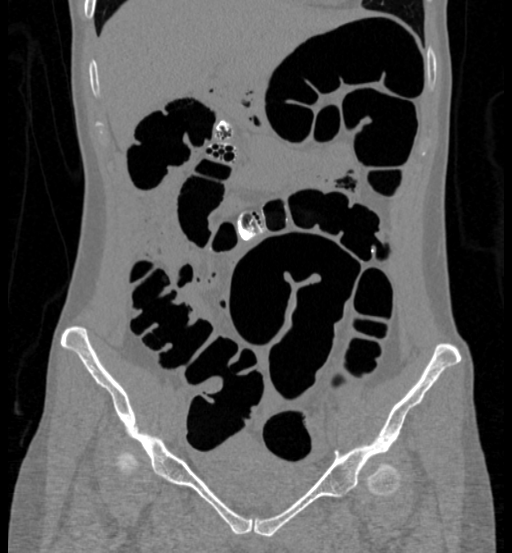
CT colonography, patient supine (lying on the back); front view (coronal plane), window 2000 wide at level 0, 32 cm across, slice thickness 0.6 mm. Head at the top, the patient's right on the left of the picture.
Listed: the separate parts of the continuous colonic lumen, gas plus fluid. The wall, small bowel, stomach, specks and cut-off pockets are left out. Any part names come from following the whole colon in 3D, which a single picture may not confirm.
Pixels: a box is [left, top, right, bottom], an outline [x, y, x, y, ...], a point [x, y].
18 separate pieces of colon lumen.
1. Hepatic flexure running into the ascending colon, on the patient's right: outline [183, 99, 197, 101, 213, 113, 209, 139, 204, 137, 202, 144, 194, 145, 184, 131, 181, 141, 189, 150, 187, 159, 180, 164, 167, 164, 166, 173, 155, 186, 136, 186, 129, 172, 128, 150, 142, 144, 135, 136, 138, 125, 156, 111, 166, 116, 169, 113, 166, 106]; 2.6 cm wide; filled with gas.
2. Ascending colon, on the patient's right: [131, 261, 151, 281]; 0.8 cm wide; gas-filled, no fluid.
3. Ascending colon near the cecum, on the patient's right: outline [158, 269, 163, 271, 168, 283, 157, 297, 162, 298, 174, 291, 175, 295, 169, 301, 171, 304, 188, 306, 186, 326, 192, 326, 198, 320, 207, 321, 211, 326, 208, 336, 186, 363, 170, 368, 160, 363, 160, 353, 171, 349, 173, 343, 167, 341, 159, 348, 152, 348, 143, 341, 159, 324, 153, 322, 140, 333, 131, 328, 131, 321, 143, 313, 141, 308, 134, 306, 133, 293]; 1.8 cm wide; no fluid.
4. Transverse colon near the hepatic flexure, on the patient's right: outline [192, 177, 222, 184, 221, 200, 206, 216, 206, 227, 210, 233, 204, 245, 214, 241, 223, 223, 229, 223, 236, 238, 236, 242, 229, 249, 218, 251, 210, 246, 200, 246, 190, 240, 183, 231, 179, 219, 178, 198, 182, 194, 183, 184]; 2.2 cm wide; a trace of fluid.
5. Cecum near the ascending colon, near the midline: outline [219, 337, 230, 339, 237, 347, 228, 358, 227, 367, 240, 359, 244, 349, 253, 353, 255, 363, 235, 374, 244, 376, 256, 371, 261, 375, 262, 391, 257, 404, 249, 407, 248, 418, 241, 417, 242, 427, 208, 450, 200, 450, 187, 438, 190, 407, 198, 396, 213, 405, 215, 399, 208, 394, 220, 392, 224, 379, 212, 374, 191, 383, 185, 373]; 2.5 cm wide; filled with gas.
6. Transverse colon near the hepatic flexure, on the patient's right: [196, 160, 229, 178]; 0.9 cm wide; filled with gas.
7. Transverse colon running into the hepatic flexure, on the patient's right: [207, 143, 239, 162]; 1.0 cm wide; part gas, part fluid.
8. Sigmoid colon, near the midline: outline [289, 233, 328, 239, 359, 264, 341, 316, 332, 324, 328, 354, 315, 370, 310, 386, 293, 397, 282, 395, 273, 383, 270, 352, 293, 327, 299, 289, 319, 283, 322, 276, 313, 272, 295, 281, 288, 270, 283, 271, 282, 278, 290, 291, 282, 323, 266, 342, 246, 340, 236, 328, 230, 310, 232, 278, 238, 262, 265, 239]; 3.6 cm wide; gas only.
9. Transverse colon, near the midline: outline [277, 200, 283, 204, 282, 208, 287, 218, 286, 224, 281, 228, 271, 229, 262, 219, 262, 228, 260, 231, 248, 240, 244, 240, 240, 233, 240, 225, 238, 224, 240, 215, 243, 212, 250, 212, 251, 214, 254, 212, 256, 215, 261, 215, 263, 213, 263, 207, 268, 202]; 1.4 cm wide; 50% of it is fluid, tagged (540 HU), fluid at [238, 210, 266, 240].
10. Sigmoid colon, near the midline: [263, 412, 310, 460]; 2.5 cm wide; gas-filled, no fluid.
11. Left colic (splenic) flexure running into the transverse colon, on the patient's left: outline [368, 18, 389, 19, 413, 38, 422, 59, 419, 94, 404, 96, 391, 90, 385, 85, 384, 69, 378, 80, 373, 81, 349, 83, 339, 76, 338, 86, 326, 92, 304, 77, 303, 81, 317, 95, 313, 103, 291, 98, 283, 101, 311, 111, 309, 131, 299, 141, 279, 135, 266, 110, 266, 93, 275, 70, 310, 38]; 3.8 cm wide; no fluid.
12. Transverse colon, on the patient's left: outline [307, 189, 323, 195, 341, 193, 347, 200, 348, 209, 357, 204, 372, 211, 378, 219, 378, 229, 373, 236, 384, 248, 387, 247, 386, 255, 378, 258, 376, 244, 372, 243, 370, 258, 364, 260, 341, 242, 344, 235, 342, 229, 331, 233, 322, 229, 317, 222, 311, 227, 298, 226, 291, 213, 289, 197]; 2.1 cm wide; gas-filled, no fluid.
13. Transverse colon, on the patient's left: [314, 105, 339, 141]; 1.5 cm wide; gas-filled, no fluid.
14. Transverse colon, on the patient's left: [343, 88, 416, 165]; 3.0 cm wide; filled with gas.
15. Sigmoid colon, on the patient's left: [346, 339, 379, 374]; 1.7 cm wide; gas-filled, no fluid.
16. Sigmoid colon, on the patient's left: [354, 269, 391, 316]; 2.2 cm wide; gas-filled, no fluid.
17. Sigmoid colon, on the patient's left: [354, 320, 385, 337]; 0.8 cm wide; gas-filled, no fluid.
18. Transverse colon, on the patient's left: [368, 170, 400, 195]; 1.4 cm wide; gas only.